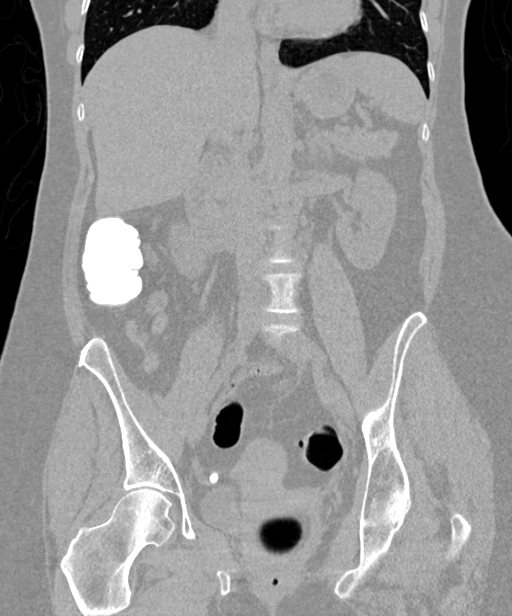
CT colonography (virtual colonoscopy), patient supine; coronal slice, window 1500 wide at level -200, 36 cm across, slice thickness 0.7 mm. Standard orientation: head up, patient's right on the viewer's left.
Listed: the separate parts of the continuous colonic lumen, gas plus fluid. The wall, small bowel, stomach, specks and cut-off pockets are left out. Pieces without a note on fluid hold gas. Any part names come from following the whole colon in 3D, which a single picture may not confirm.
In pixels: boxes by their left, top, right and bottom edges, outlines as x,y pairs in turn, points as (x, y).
The open lumen of the colon shows in 4 places.
1. Colonic loop, on the patient's right: (l=83, t=218, r=140, b=303); 3.8 cm wide; filled with fluid, contrast-tagged, about 1040 HU.
2. Colonic loop, near the midline: (l=214, t=403, r=241, b=446); 1.7 cm wide.
3. Rectum: (l=262, t=520, r=299, b=549); 2.0 cm wide.
4. Colonic loop, on the patient's left: (l=307, t=428, r=341, b=470); 2.3 cm wide.